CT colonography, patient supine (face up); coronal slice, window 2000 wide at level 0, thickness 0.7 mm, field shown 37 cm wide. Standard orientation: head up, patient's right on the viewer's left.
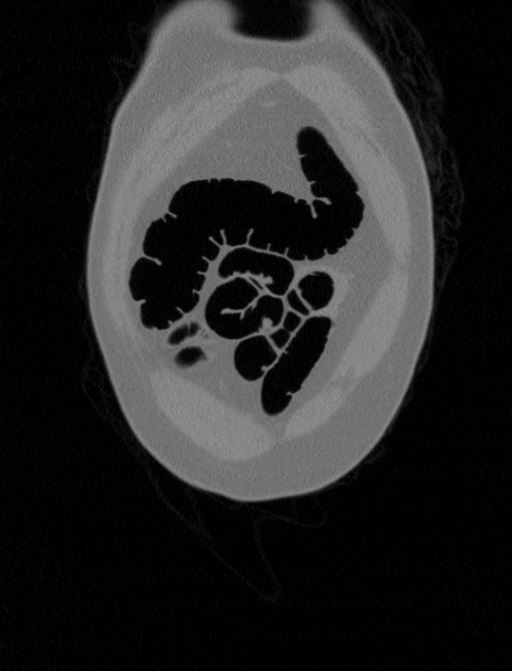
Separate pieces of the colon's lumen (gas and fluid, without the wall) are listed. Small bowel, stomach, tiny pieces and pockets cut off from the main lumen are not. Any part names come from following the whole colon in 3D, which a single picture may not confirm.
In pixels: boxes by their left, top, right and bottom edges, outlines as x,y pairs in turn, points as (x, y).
The open lumen of the colon shows in one place.
| Part | Side | Place | Width | Content |
| --- | --- | --- | --- | --- |
| transverse colon | across the midline | outline (307,128,331,149,362,204,361,219,345,243,334,253,324,247,320,257,295,259,287,255,288,246,280,253,270,250,269,242,265,248,250,244,252,227,244,243,228,244,222,227,221,244,207,237,218,251,212,259,200,257,207,266,196,271,203,280,191,289,195,304,187,311,176,306,181,316,168,319,165,328,145,325,146,299,132,294,132,270,141,258,162,264,145,253,145,238,153,222,165,223,166,214,177,218,169,207,183,185,253,181,294,203,305,201,313,219,315,200,332,203,313,193,316,181,302,167,307,155,298,143) | 3.9 cm | no fluid |